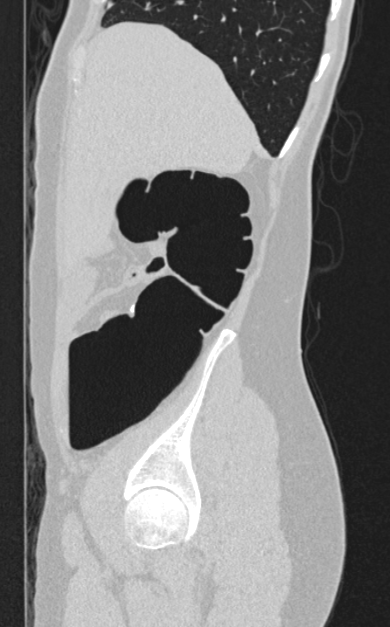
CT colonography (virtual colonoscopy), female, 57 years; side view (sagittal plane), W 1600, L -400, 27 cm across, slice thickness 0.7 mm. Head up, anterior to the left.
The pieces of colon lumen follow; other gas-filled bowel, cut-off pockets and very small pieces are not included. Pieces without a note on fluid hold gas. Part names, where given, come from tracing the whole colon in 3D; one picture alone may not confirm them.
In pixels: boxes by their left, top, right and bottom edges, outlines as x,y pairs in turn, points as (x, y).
Patient prone (lying on the front): fluid settles along the anterior wall.
The plane lies 9 cm right of the midline. 2 separate pieces of colon lumen.
1. Ascending colon: outline (166,276,175,277,223,315,208,330,198,329,202,338,193,362,144,418,93,446,75,448,70,440,64,442,56,425,63,410,58,392,64,350,73,340,98,331,112,318,133,318,142,291); 6.8 cm wide; about 5% fluid, untagged (30 HU), up to 10 mm deep, fluid at (l=56, t=346, r=69, b=442).
2. Hepatic flexure running into the ascending colon: outline (167,171,190,171,191,180,197,171,233,179,247,194,246,211,239,215,250,223,250,233,241,238,251,241,251,255,244,268,234,269,243,276,227,307,205,295,198,284,186,280,169,265,168,241,177,233,177,226,157,231,155,239,143,241,130,240,120,229,117,206,128,185,134,180,145,180,144,192,148,193,157,175); 4.7 cm wide.